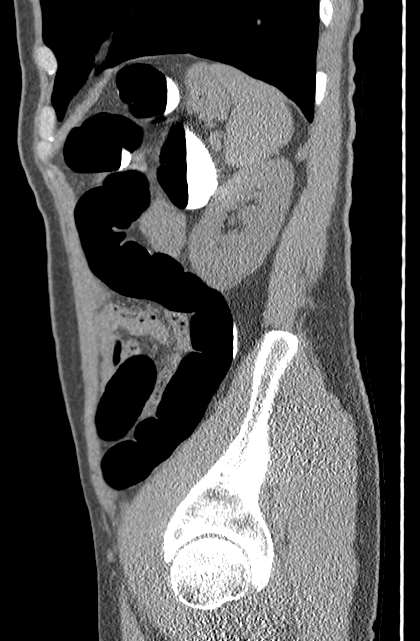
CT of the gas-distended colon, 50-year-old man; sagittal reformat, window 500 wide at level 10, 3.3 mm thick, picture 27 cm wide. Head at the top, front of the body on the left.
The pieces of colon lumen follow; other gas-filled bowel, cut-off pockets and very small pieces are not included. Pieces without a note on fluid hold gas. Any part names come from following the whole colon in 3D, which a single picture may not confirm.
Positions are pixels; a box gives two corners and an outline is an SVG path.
Patient supine: fluid settles along the back wall.
The plane lies 8 cm left of the midline. Colon lumen: 4 pieces.
1. Transverse colon near the splenic flexure: x1=65 y1=114 x2=139 y2=171; 3.0 cm wide; fluid fills about 5%, contrast-tagged, about 1530 HU, up to 8 mm deep, fluid at x1=118 y1=152 x2=129 y2=168.
2. Stretch from the sigmoid colon to the descending colon: outline M123 173L141 176L147 200L127 226L113 223L109 232L122 234L117 243L119 248L133 243L150 257H170L184 275L189 273L218 294L231 321V353L225 372L188 435L143 478L118 487L108 481L104 470L108 452L122 442L138 443V425L160 418L158 408L183 360L189 354L204 353L192 342L196 309L170 308L157 299L121 293L90 265L77 225L76 208L87 192L103 188L109 176Z; 3.1 cm wide; gas-filled; some tagged residue lies along the wall.
3. Splenic flexure: x1=118 y1=65 x2=178 y2=117; 2.6 cm wide; fluid fills about 15%, contrast-tagged, about 1110 HU, up to 10 mm deep, fluid at x1=163 y1=77 x2=178 y2=112.
4. Descending colon near the splenic flexure: x1=158 y1=130 x2=216 y2=207; 3.4 cm wide; fluid fills about 55%, tagged bright, near 1200 HU, up to 22 mm deep, fluid at x1=183 y1=131 x2=216 y2=207.